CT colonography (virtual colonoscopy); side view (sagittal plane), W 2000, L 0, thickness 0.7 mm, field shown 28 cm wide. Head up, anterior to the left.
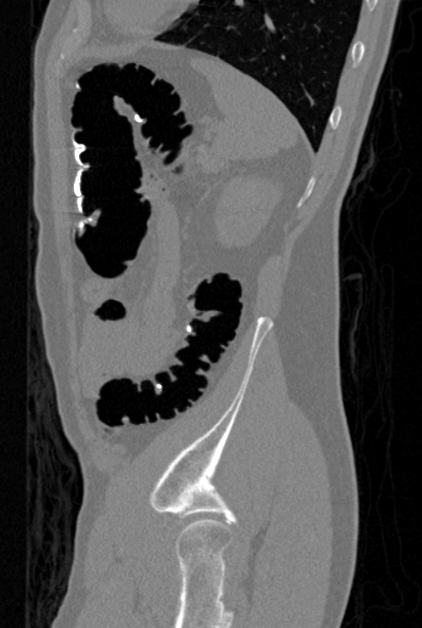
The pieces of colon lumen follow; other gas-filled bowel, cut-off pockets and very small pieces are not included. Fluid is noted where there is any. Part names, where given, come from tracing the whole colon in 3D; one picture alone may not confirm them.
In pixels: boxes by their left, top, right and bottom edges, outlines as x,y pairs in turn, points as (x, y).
The fluid lies against the front wall of the bowel, so the patient is prone (lying on the front).
The plane lies 9 cm left of the midline. Colon lumen: 2 pieces.
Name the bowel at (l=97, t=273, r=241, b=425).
Sigmoid colon near the descending colon, 2.3 cm wide, gas, with bright residue at its wall.
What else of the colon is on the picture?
Stretch from the descending colon to the transverse colon, outline (130,63,154,74,152,86,157,80,172,86,169,94,179,98,172,114,183,114,180,129,191,128,166,163,172,151,162,151,162,142,150,146,152,136,142,133,147,118,122,96,111,97,114,110,130,125,141,172,133,191,140,203,147,200,149,214,134,257,108,277,92,269,76,243,86,231,80,222,93,219,84,224,95,227,102,210,85,215,78,209,74,182,81,165,72,141,83,129,73,125,72,108,84,74,101,64,122,69), 3.8 cm wide, fluid fills about 5%, tagged (1200 HU), fluid at (l=72, t=141, r=91, b=212) and (l=78, t=219, r=93, b=226).